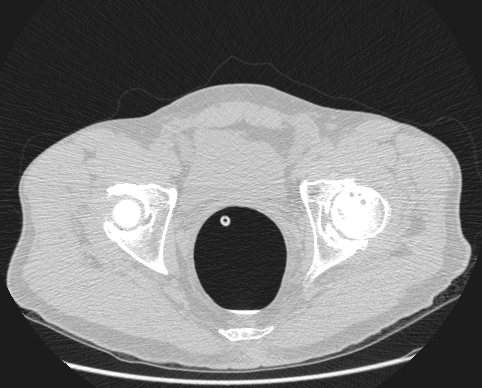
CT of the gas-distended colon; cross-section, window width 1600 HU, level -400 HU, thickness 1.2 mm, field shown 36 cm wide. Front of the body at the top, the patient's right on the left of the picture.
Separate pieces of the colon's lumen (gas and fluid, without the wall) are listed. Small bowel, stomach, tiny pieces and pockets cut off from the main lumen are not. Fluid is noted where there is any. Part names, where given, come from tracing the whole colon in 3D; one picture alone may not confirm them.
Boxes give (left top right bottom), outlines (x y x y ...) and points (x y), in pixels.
The fluid lies against the posterior wall of the bowel, so the patient is supine.
Height: about 13 cm below the iliac crests. The open lumen of the colon shows in one place.
Rectum, near the midline, at (194 207 285 314): 6.8 cm wide, a little fluid, tagged (700 HU), up to 4 mm deep, fluid at (227 309 260 314).
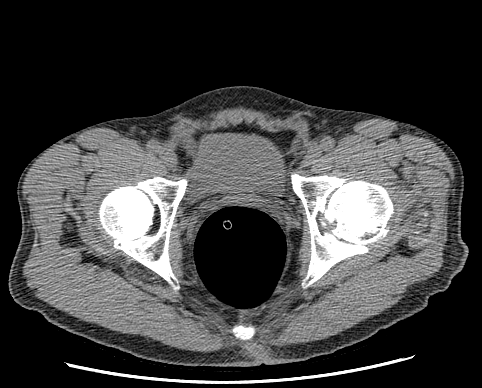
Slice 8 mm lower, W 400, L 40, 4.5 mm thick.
Colon lumen: one piece.
Rectum, near the midline, at (195 208 285 306): 6.5 cm wide.
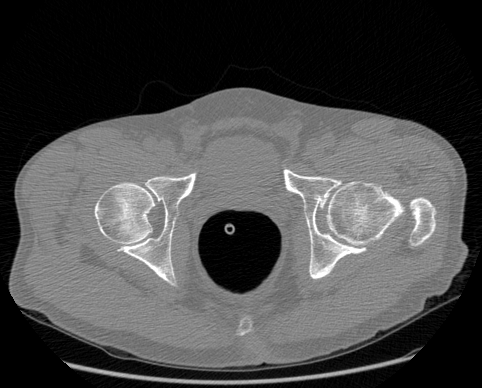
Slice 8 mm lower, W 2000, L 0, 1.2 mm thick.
Colon lumen: one piece.
Rectum, near the midline, at (199 211 280 292): 5.6 cm wide.